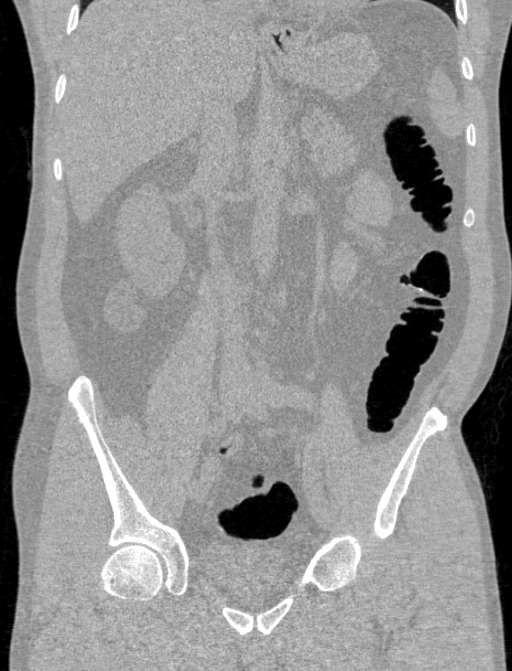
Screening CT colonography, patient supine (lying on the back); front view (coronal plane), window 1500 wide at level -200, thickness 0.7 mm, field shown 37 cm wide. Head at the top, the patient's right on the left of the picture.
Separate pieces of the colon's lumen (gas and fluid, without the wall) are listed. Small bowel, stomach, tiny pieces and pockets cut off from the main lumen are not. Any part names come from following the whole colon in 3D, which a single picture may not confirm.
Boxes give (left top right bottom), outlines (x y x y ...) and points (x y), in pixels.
5 separate pieces of colon lumen.
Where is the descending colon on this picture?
Descending colon near the sigmoid colon, on the patient's left, outline (409 308 442 310 443 316 438 318 442 325 438 331 430 331 436 337 433 349 418 365 404 404 398 414 389 419 392 425 386 431 375 431 368 422 371 418 367 408 370 383 381 361 389 355 387 342 392 330 408 322 401 316 409 313), 3.0 cm wide, gas only; on the patient's left, outline (400 118 407 119 407 126 416 126 421 130 423 134 420 138 425 141 418 146 431 148 434 155 431 158 437 164 433 169 441 172 431 180 443 179 442 184 451 191 451 199 441 205 443 209 449 207 450 210 442 220 443 230 436 230 424 218 422 211 413 209 411 202 415 195 410 192 415 188 404 188 405 181 399 180 395 173 387 152 385 134 390 124), 2.7 cm wide, gas-filled, no fluid; on the patient's left, (411 252 449 296), 2.4 cm wide, no fluid; on the patient's left, (415 298 439 305), 0.4 cm wide, no fluid.
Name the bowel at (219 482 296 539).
Sigmoid colon, 3.0 cm wide, no fluid.